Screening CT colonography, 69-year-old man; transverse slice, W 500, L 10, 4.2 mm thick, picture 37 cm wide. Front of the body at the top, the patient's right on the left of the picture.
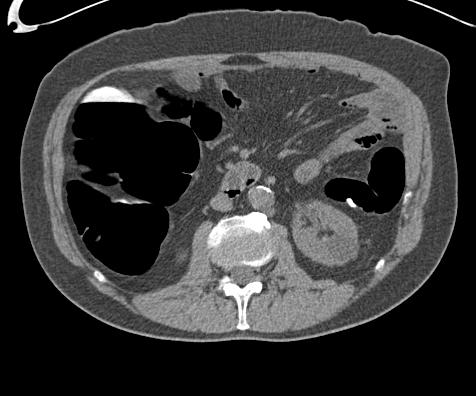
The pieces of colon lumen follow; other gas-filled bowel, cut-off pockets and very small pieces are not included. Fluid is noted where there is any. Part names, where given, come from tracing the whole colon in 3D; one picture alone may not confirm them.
Positions are pixels; a box gives two corners and an outline is an SVG path.
Patient prone (face down): fluid settles along the front wall.
Height: about 6 cm above the top of the iliac crests. The open lumen of the colon shows in 6 places.
1. Colon, on the patient's right: outline M74 183L89 188L111 205H120L123 200L131 206L150 205L165 210V234L144 270L121 272L93 253L91 247L99 245L102 232L84 238L91 229L89 224L80 232L69 202V196L76 195L75 190L70 192L68 188Z; 4.5 cm wide; a little fluid, up to 5 mm deep, fluid at x1=121 y1=200 x2=130 y2=205.
2. Colon, on the patient's right: outline M106 87L127 93L152 123H177L193 134L197 162L191 171L179 172L189 179L173 201L163 204L134 194L125 188L119 170L96 167L80 157L79 145L98 139L77 133L81 101L91 91Z; 5.2 cm wide; fluid fills about 10%, contrast-tagged, about 260 HU, up to 14 mm deep, fluid at x1=81 y1=87 x2=136 y2=104.
3. Colon, on the patient's right: x1=90 y1=176 x2=111 y2=183; 0.4 cm wide.
4. Colon, on the patient's right: x1=169 y1=108 x2=187 y2=115; 0.5 cm wide.
5. Colon, on the patient's right: x1=191 y1=110 x2=219 y2=137; 1.9 cm wide.
6. Colon, on the patient's left: outline M388 148L397 150L403 162L402 189L389 208L383 211L374 208L366 210L350 196L341 199L328 193L327 187L331 182L350 180L364 184L377 199H380L379 193L369 182V175L375 156Z; 2.6 cm wide; gas-filled; some tagged residue lies along the wall.